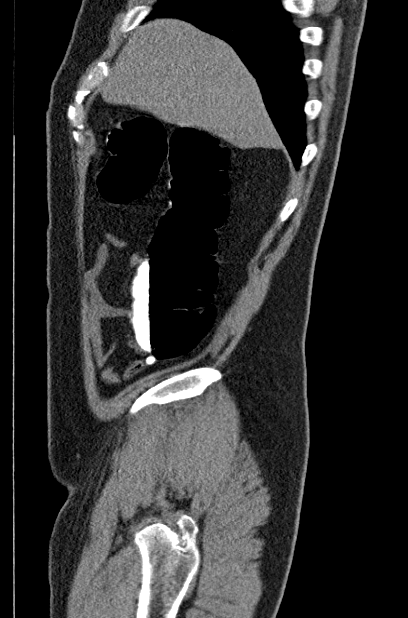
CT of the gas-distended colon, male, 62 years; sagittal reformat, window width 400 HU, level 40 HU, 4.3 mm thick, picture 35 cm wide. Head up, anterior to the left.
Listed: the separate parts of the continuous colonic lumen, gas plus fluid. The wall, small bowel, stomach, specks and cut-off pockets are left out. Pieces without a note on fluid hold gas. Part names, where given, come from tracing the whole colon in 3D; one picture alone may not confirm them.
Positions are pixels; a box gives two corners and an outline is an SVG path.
Patient prone: fluid settles along the front wall.
The plane lies 13 cm right of the midline. Colon lumen: 2 pieces.
1. Colonic loop: x1=99 y1=119 x2=166 y2=202; 4.0 cm wide.
2. Colonic loop: outline M181 129L201 132L227 149L225 167L215 170L227 178L226 191L215 194L226 198L227 212L207 230L214 233L209 237L215 249L204 261L215 263V285L194 289L210 300L168 308L199 317L210 307V324L188 350L159 357L156 345L147 352L137 340L131 286L143 260L152 258L149 249L160 222L174 206L170 153L186 135L173 140Z; 4.8 cm wide; fluid fills about 10%, tagged (410 HU), up to 19 mm deep, fluid at x1=131 y1=259 x2=152 y2=352.